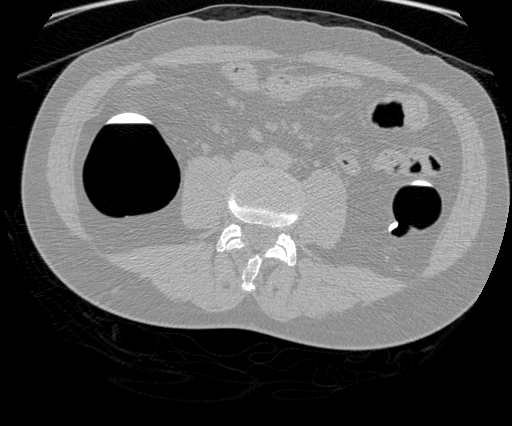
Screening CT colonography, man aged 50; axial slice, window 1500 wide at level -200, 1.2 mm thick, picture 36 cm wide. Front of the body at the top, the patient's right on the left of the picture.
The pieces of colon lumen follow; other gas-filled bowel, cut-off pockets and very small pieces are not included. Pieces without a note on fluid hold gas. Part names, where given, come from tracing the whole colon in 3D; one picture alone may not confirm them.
Positions are pixels; a box gives two corners and an outline is an SVG path.
Position: prone (lying on the front), as the fluid layers on the front side.
Height: about 2 cm above the top of the iliac crests. The open lumen of the colon shows in 2 places.
1. Loop of colon, on the patient's right: x1=83 y1=113 x2=179 y2=216; 6.1 cm wide; about 5% fluid, tagged bright, near 1440 HU, up to 9 mm deep, fluid at x1=107 y1=113 x2=150 y2=125.
2. Loop of colon, on the patient's left: x1=392 y1=180 x2=440 y2=236; 3.0 cm wide; fluid fills about 10%, tagged (690 HU), up to 6 mm deep, fluid at x1=406 y1=180 x2=432 y2=187.